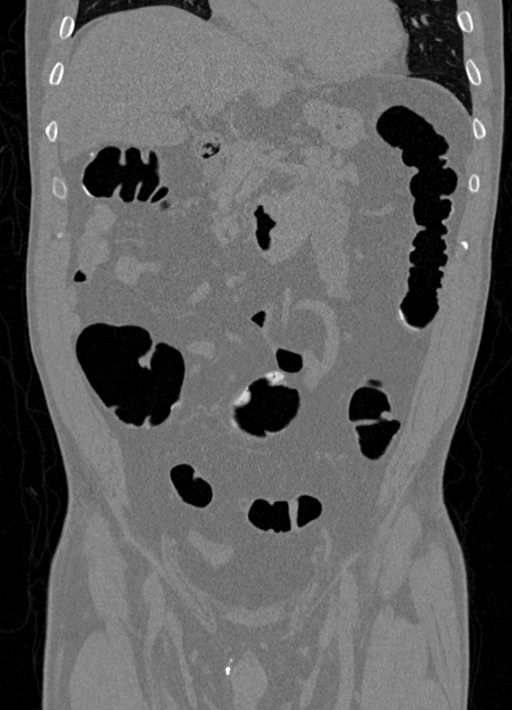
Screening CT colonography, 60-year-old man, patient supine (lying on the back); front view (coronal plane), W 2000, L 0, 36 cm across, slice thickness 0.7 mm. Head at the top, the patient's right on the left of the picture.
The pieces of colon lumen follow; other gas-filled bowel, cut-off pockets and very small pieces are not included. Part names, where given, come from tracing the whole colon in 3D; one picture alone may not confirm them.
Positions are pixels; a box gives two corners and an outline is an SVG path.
Colon lumen: 10 pieces.
1. Loop of colon, on the patient's right: x1=76 y1=323 x2=183 y2=425; 4.0 cm wide; no fluid.
2. Loop of colon, on the patient's right: x1=83 y1=147 x2=158 y2=200; 2.4 cm wide; gas, with bright residue at its wall.
3. Loop of colon, on the patient's right: x1=152 y1=188 x2=167 y2=200; 0.6 cm wide; gas-filled, no fluid.
4. Loop of colon, on the patient's right: outline M182 464L189 465L192 469L191 478L194 481L199 478L205 481L210 487L211 497L205 505H195L187 502L183 500V497L178 492L171 478V470L177 465Z; 1.7 cm wide; no fluid.
5. Loop of colon, near the midline: x1=233 y1=371 x2=298 y2=435; 3.6 cm wide; about 15% fluid, tagged bright, near 480 HU, fluid at x1=262 y1=371 x2=286 y2=387 and x1=233 y1=390 x2=251 y2=406.
6. Loop of colon, near the midline: x1=249 y1=500 x2=289 y2=531; 1.8 cm wide; no fluid.
7. Loop of colon, on the patient's left: x1=298 y1=496 x2=320 y2=526; 1.5 cm wide; filled with gas.
8. Loop of colon, on the patient's left: x1=349 y1=388 x2=389 y2=419; 2.2 cm wide; gas only.
9. Loop of colon, on the patient's left: outline M380 421H396L399 423V426L388 440L382 453L376 458H369L362 451L360 444L361 437L356 428L360 426H372Z; 1.9 cm wide; filled with gas.
10. Loop of colon, on the patient's left: outline M396 106L423 118L443 138L447 147L437 157L440 162L445 160L442 169L450 168L456 176L453 190L438 196L450 201V209L440 221L446 230L439 237L444 242L442 253L446 260L437 267L442 272L440 287L434 290L437 310L422 327L412 329L399 312L410 290V269L416 265L410 261L416 249L413 241L427 228L416 221V198L410 187L419 168L406 164L404 150L390 144L377 129L379 118Z; 2.7 cm wide; under 5% fluid, tagged bright, near 470 HU, fluid at x1=399 y1=308 x2=407 y2=322.